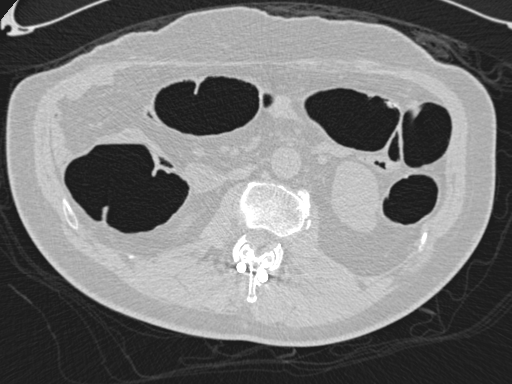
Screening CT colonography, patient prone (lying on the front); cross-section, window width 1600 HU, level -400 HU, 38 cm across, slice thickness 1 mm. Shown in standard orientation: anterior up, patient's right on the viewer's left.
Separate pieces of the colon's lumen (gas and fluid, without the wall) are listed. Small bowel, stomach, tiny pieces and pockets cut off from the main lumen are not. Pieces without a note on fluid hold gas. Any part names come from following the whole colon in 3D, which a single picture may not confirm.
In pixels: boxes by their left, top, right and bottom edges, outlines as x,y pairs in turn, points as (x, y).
The slice lies about 7 cm above the top of the iliac crests. The open lumen of the colon shows in 6 places.
Cecum, on the patient's right, at (l=65, t=145, r=188, b=232): 4.7 cm wide. Transverse colon, on the patient's right, at (l=155, t=77, r=258, b=134): 3.9 cm wide. Transverse colon, on the patient's left, at (l=305, t=89, r=398, b=150): 3.9 cm wide. Descending colon, on the patient's left, at (l=383, t=175, r=436, b=223): 3.1 cm wide. Transverse colon, on the patient's left, at (l=389, t=134, r=398, b=160): 0.7 cm wide. Transverse colon, on the patient's left, at (l=403, t=103, r=450, b=166): 3.2 cm wide.
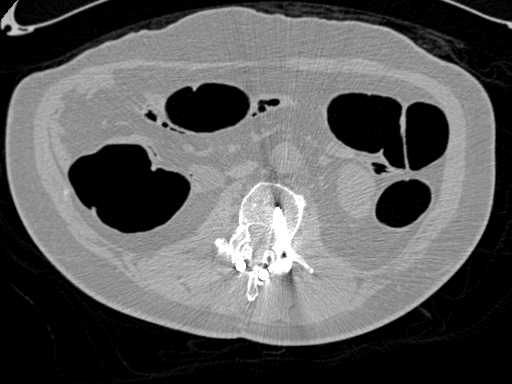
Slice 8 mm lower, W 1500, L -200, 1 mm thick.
Colon lumen: 5 pieces.
Cecum, on the patient's right, at (l=69, t=145, r=189, b=232): 5.1 cm wide. Transverse colon, on the patient's right, at (l=166, t=83, r=248, b=131): 3.4 cm wide. Transverse colon, on the patient's left, at (l=328, t=93, r=404, b=167): 4.1 cm wide. Descending colon, on the patient's left, at (l=376, t=180, r=430, b=226): 3.1 cm wide. Transverse colon, on the patient's left, at (l=406, t=102, r=447, b=169): 3.1 cm wide.
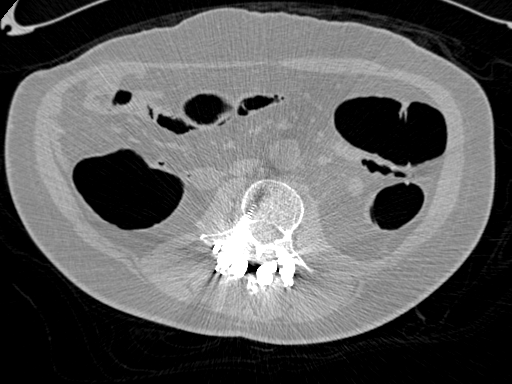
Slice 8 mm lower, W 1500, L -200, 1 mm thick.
4 separate pieces of colon lumen.
Cecum, on the patient's right, at (l=73, t=150, r=182, b=229): 5.0 cm wide. Transverse colon, on the patient's right, at (l=185, t=95, r=223, b=123): 2.0 cm wide. Transverse colon, on the patient's left, at (l=335, t=97, r=446, b=164): 3.9 cm wide. Descending colon, on the patient's left, at (l=371, t=183, r=423, b=228): 2.9 cm wide.